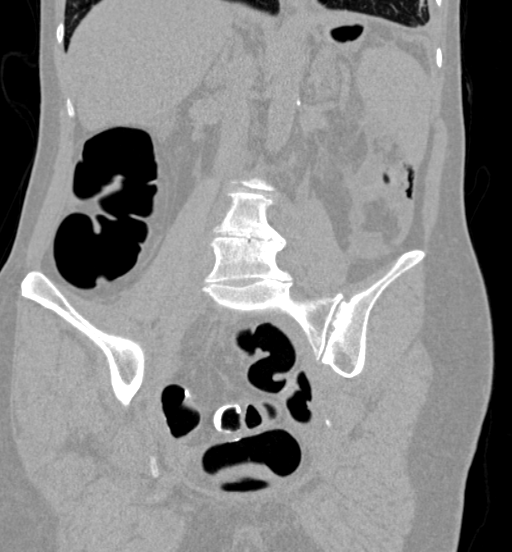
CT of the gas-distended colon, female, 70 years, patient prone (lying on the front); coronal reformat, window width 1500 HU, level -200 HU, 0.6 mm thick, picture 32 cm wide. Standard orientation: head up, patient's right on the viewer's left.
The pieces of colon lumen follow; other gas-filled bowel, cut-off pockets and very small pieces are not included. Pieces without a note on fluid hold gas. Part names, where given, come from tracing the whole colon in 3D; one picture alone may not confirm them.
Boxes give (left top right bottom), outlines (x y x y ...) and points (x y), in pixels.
Colon lumen: 7 pieces.
| Part | Side | Place | Width | Content |
| --- | --- | --- | --- | --- |
| loop of colon | on the patient's right | outline (118 127 140 129 150 138 156 165 155 178 146 182 156 188 151 210 147 215 128 214 145 224 146 233 143 241 137 242 140 249 128 271 112 279 100 274 94 286 79 287 62 276 57 267 55 238 63 220 71 214 88 216 95 234 102 230 98 215 118 219 100 201 122 189 123 174 113 174 110 181 87 198 80 198 74 191 75 170 83 162 86 141) | 3.2 cm | gas |
| loop of colon | on the patient's right | outline (169 386 177 386 183 389 183 397 180 405 183 409 195 412 198 416 197 423 189 431 176 437 171 432 163 409 162 394 164 389) | 1.6 cm | gas |
| loop of colon | near the midline | outline (272 430 283 430 297 443 299 461 292 472 278 474 263 461 251 460 249 456 246 460 222 465 213 472 205 469 203 457 210 448) | 2.3 cm | gas |
| loop of colon | near the midline | outline (226 406 229 406 230 409 232 407 238 406 241 411 237 414 238 423 235 426 236 428 226 429 225 431 224 429 220 428 222 422 222 412 219 411 217 415 215 415 215 412 221 409 222 407) | 1.1 cm | about 25% fluid, tagged (850 HU), fluid at (216 406 241 418) |
| rectum | near the midline | (223 480 265 490) | 0.6 cm | gas |
| loop of colon | near the midline | outline (263 324 270 324 279 330 287 338 294 355 293 363 288 369 271 375 273 382 284 380 283 386 275 392 255 386 248 376 251 366 268 357 271 354 270 351 256 346 253 352 250 352 238 344 240 334 249 332 252 336 259 325) | 1.5 cm | gas |
| loop of colon | near the midline | (246 405 260 427) | 0.8 cm | gas |